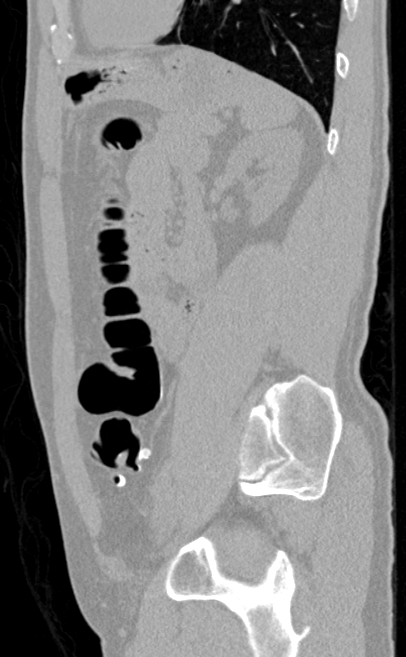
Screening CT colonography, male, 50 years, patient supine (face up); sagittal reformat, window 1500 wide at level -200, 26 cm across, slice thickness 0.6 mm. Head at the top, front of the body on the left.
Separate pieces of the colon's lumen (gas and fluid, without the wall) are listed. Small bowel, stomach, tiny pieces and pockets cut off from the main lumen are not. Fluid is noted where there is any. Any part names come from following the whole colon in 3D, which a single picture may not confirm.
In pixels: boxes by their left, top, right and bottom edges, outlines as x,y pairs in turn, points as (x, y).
The plane lies 5 cm left of the midline. Colon lumen: 6 pieces.
Transverse colon at outline (133,319,144,322,149,331,149,342,145,345,152,347,161,375,158,384,162,396,151,409,138,415,122,410,88,411,78,394,87,368,101,363,118,377,135,379,136,368,120,365,112,356,127,348,111,346,104,330,109,322): 2.8 cm wide. Sigmoid colon near the descending colon at outline (112,418,126,420,129,423,130,431,138,442,138,450,134,457,136,469,127,464,129,455,127,447,117,453,113,460,114,466,110,466,104,464,93,446,94,443,99,446,102,445,101,427,105,421): 2.0 cm wide, gas, with bright residue at its wall. Transverse colon at (l=99, t=230, r=127, b=283): 1.4 cm wide. Splenic flexure running into the transverse colon at (l=103, t=119, r=140, b=149): 1.5 cm wide. Transverse colon at (l=104, t=287, r=138, b=315): 1.8 cm wide. Transverse colon at (l=107, t=207, r=121, b=218): 0.6 cm wide.